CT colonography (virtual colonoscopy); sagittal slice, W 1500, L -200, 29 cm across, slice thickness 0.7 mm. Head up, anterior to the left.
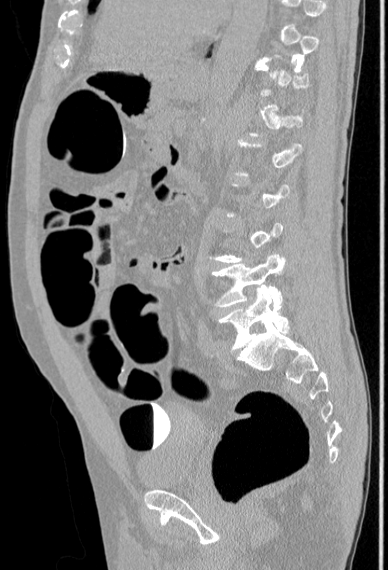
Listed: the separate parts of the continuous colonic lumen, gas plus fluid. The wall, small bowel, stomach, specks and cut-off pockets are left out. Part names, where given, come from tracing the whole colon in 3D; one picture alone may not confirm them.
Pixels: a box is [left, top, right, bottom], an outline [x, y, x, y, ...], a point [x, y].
The fluid lies against the back wall of the bowel, so the patient is supine (face up).
The plane lies 2 cm left of the midline. 8 separate pieces of colon lumen.
| Part | Place | Width | Content |
| --- | --- | --- | --- |
| sigmoid colon | [41, 228, 94, 325] | 3.5 cm | filled with gas |
| transverse colon | [48, 91, 126, 172] | 4.5 cm | almost all gas |
| sigmoid colon | outline [97, 320, 107, 323, 107, 330, 103, 334, 108, 336, 122, 360, 120, 371, 116, 376, 117, 389, 105, 384, 94, 369, 89, 357, 89, 348, 95, 336, 92, 333, 92, 325] | 2.1 cm | filled with gas |
| sigmoid colon | outline [125, 284, 132, 284, 142, 294, 155, 298, 144, 304, 139, 315, 143, 317, 154, 314, 157, 317, 158, 331, 167, 345, 164, 356, 158, 360, 136, 361, 130, 356, 117, 333, 111, 317, 111, 301, 116, 289] | 2.8 cm | filled with gas |
| sigmoid colon | [120, 403, 170, 449] | 3.3 cm | 35% of it is fluid, tagged (990 HU), up to 16 mm deep, fluid at [149, 403, 170, 447] |
| sigmoid colon | [124, 369, 161, 400] | 2.0 cm | gas-filled, no fluid |
| upper rectum or lowest sigmoid colon | [172, 371, 206, 399] | 1.6 cm | filled with gas |
| rectum | [212, 391, 310, 501] | 5.1 cm | filled with gas |